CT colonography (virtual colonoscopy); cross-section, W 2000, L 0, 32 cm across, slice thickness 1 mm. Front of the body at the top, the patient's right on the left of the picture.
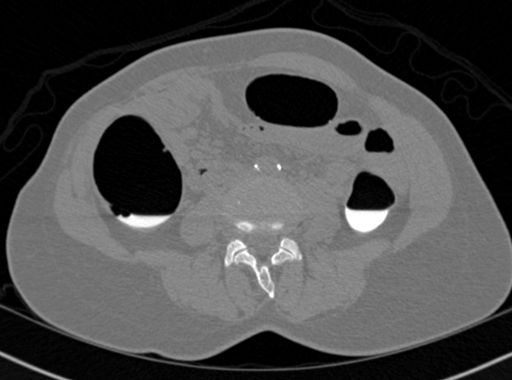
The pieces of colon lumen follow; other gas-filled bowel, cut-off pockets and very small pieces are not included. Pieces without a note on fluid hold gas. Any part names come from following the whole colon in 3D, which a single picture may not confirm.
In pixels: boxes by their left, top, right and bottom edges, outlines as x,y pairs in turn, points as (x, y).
Position: supine (face up), as the fluid layers on the posterior side.
Height: about 3 cm above the top of the iliac crests. 3 separate pieces of colon lumen.
Ascending colon, on the patient's right, at (l=94, t=116, r=181, b=228): 4.7 cm wide, 10% of it is fluid, tagged (920 HU), up to 11 mm deep, fluid at (l=117, t=212, r=170, b=228). Transverse colon, near the midline, at (l=246, t=75, r=336, b=126): 3.1 cm wide. Descending colon, on the patient's left, at (l=345, t=172, r=393, b=232): 2.5 cm wide, fluid fills about 40%, tagged bright, near 1070 HU, up to 17 mm deep, fluid at (l=345, t=206, r=388, b=232).